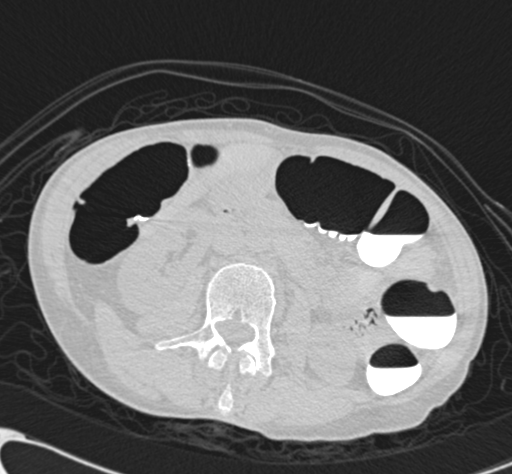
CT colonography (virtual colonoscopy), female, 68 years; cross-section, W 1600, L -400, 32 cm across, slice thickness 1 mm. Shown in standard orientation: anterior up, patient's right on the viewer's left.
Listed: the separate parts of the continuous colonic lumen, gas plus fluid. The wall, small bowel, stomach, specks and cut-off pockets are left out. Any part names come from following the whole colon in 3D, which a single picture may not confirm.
Pixels: a box is [left, top, right, bottom], an outline [x, y, x, y, ...], a point [x, y].
Patient supine: fluid settles along the posterior wall.
Height: about 4 cm above the top of the iliac crests. 5 separate pieces of colon lumen.
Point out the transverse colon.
Near the midline, [192, 145, 216, 165], 1.2 cm wide, filled with gas; on the patient's left, outline [294, 156, 306, 157, 310, 163, 318, 157, 329, 157, 391, 182, 394, 187, 363, 231, 370, 233, 396, 194, 404, 191, 427, 214, 422, 236, 403, 244, 396, 257, 384, 266, 366, 263, 360, 256, 356, 237, 331, 236, 317, 226, 307, 226, 291, 212, 277, 190, 276, 175, 283, 161], 4.5 cm wide, fluid fills about 20%, tagged bright, near 1100 HU, fluid at outline [316, 221, 324, 229, 336, 230, 344, 234, 357, 234, 363, 230, 366, 233, 374, 234, 422, 233, 422, 236, 403, 244, 396, 257, 388, 264, 372, 266, 362, 260, 356, 237, 340, 239, 337, 236, 321, 232, 317, 226, 308, 224]; on the patient's left, [382, 281, 455, 348], 3.5 cm wide, 50% of it is fluid, contrast-tagged, about 1120 HU, up to 22 mm deep, fluid at [386, 313, 455, 348].
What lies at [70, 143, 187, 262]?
Hepatic flexure, 3.6 cm wide, gas-filled; some tagged residue lies along the wall.
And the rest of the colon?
Descending colon, on the patient's left, [370, 345, 419, 394], 2.9 cm wide, about 60% fluid, tagged bright, near 1070 HU, up to 19 mm deep, fluid at [370, 364, 419, 394].